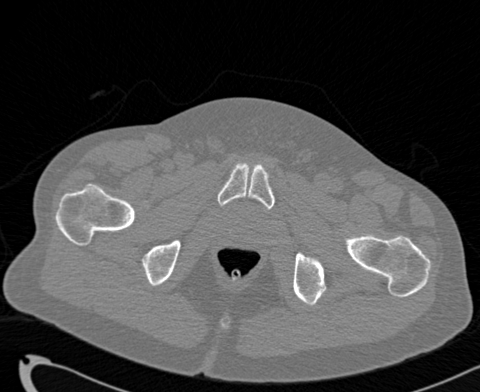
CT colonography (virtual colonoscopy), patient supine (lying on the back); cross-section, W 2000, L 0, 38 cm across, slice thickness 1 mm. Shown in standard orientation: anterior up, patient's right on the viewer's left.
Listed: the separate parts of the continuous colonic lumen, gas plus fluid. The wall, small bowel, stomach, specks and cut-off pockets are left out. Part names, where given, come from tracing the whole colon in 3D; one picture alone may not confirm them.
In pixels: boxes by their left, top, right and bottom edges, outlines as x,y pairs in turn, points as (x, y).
Level: about 17 cm below the iliac crests. One piece of colon lumen.
Rectum, near the midline, at (l=218, t=249, r=259, b=275): 1.5 cm wide, no fluid.